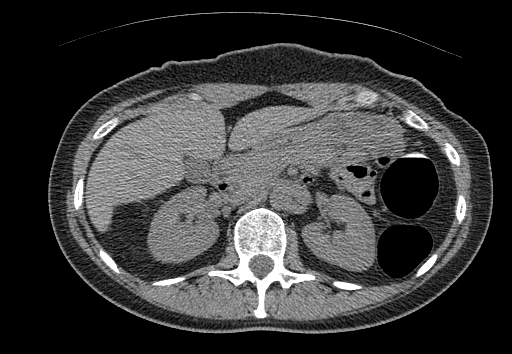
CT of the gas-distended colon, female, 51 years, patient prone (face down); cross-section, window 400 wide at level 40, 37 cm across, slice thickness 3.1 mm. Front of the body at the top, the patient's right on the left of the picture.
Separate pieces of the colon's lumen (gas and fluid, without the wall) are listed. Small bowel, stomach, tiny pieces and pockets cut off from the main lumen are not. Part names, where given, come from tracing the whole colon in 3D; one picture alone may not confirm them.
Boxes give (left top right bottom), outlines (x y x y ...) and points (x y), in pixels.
Height: about 13 cm above the iliac crests. 2 separate pieces of colon lumen.
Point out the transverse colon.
On the patient's left, (382 153 436 215), 3.7 cm wide, 5% of it is fluid, tagged (280 HU), up to 5 mm deep, fluid at (406 153 426 159).
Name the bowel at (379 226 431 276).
Descending colon near the splenic flexure, 3.2 cm wide, no fluid.